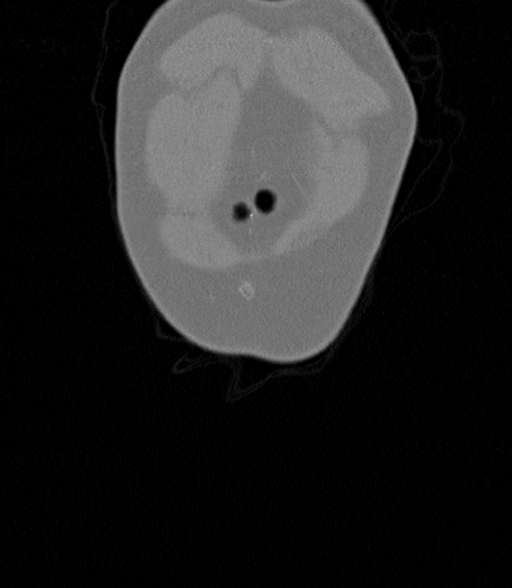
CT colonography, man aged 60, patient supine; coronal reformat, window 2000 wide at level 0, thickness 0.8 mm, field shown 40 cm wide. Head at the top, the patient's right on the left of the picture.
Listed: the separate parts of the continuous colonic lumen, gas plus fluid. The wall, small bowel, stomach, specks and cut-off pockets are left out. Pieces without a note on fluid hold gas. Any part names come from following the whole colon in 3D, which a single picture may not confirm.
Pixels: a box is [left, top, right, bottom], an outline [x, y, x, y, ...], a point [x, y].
Colon lumen: 2 pieces.
Transverse colon, near the midline, at [236, 207, 246, 217]: 0.7 cm wide. Transverse colon, near the midline, at [257, 192, 272, 211]: 1.2 cm wide.